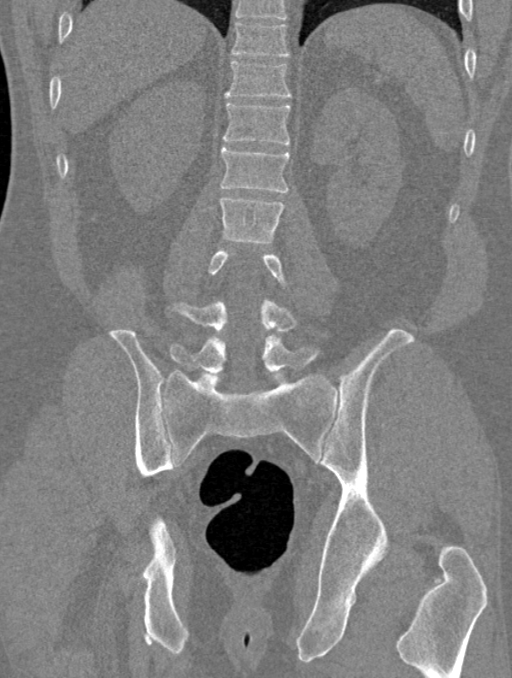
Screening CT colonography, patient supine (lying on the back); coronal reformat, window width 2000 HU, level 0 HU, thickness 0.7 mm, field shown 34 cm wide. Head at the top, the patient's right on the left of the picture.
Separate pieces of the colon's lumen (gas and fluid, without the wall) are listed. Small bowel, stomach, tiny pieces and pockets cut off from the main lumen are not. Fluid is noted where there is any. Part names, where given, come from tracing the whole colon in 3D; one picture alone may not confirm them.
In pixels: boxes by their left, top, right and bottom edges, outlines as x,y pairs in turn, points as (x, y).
Colon lumen: one piece.
1. Rectum near the sigmoid colon, near the midline: (l=200, t=450, r=293, b=571); 4.6 cm wide.